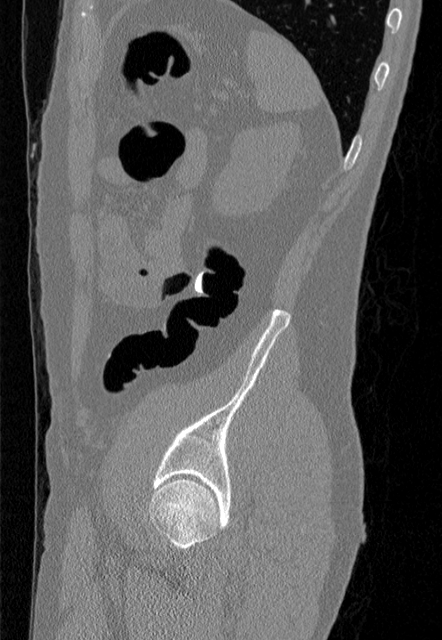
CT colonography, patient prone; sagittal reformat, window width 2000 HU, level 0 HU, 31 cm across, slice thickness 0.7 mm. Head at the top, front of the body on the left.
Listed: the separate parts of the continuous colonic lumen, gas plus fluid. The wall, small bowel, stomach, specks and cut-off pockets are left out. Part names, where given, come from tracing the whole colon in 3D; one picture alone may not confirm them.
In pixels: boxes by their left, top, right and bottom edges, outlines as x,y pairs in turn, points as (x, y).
The plane lies 9 cm left of the midline. 3 separate pieces of colon lumen.
Descending colon near the sigmoid colon at outline (213,249,234,258,243,270,241,285,232,291,237,295,235,307,219,316,214,326,199,324,186,316,187,323,197,332,191,353,169,366,156,364,146,369,139,363,131,368,135,377,124,381,121,389,107,389,105,367,123,339,152,331,160,331,166,339,167,322,178,302,210,297,207,292,195,290,195,281,199,273,216,273,206,265): 2.4 cm wide, a little fluid, contrast-tagged, about 1340 HU, up to 6 mm deep, fluid at (l=195, t=274, r=203, b=293). Transverse colon at (l=119, t=122, r=184, b=180): 2.9 cm wide, no fluid. Splenic flexure at (l=124, t=32, r=188, b=83): 2.4 cm wide, gas only.